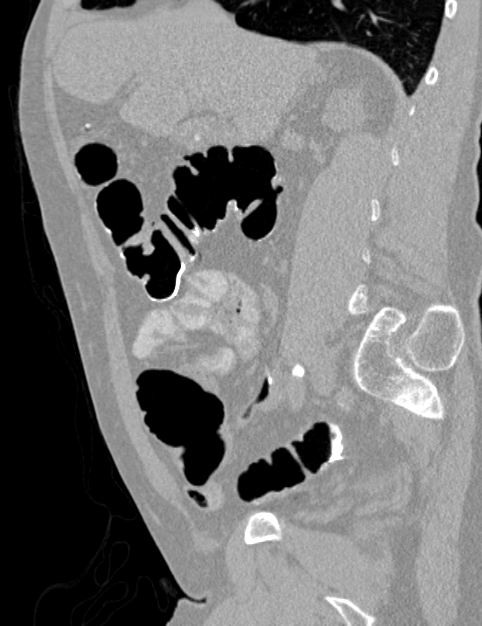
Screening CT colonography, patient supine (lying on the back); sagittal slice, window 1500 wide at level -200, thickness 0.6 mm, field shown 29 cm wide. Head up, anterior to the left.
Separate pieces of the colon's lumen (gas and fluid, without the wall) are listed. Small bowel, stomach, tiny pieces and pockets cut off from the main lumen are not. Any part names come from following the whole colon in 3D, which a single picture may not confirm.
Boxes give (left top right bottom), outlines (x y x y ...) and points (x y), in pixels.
The plane lies 4 cm right of the midline. 8 separate pieces of colon lumen.
1. Transverse colon: (75 144 116 184); 2.2 cm wide; no fluid.
2. Transverse colon: (97 180 142 243); 2.6 cm wide; no fluid.
3. Transverse colon: outline (154 231 160 231 180 264 174 277 173 290 163 298 156 298 147 290 146 284 151 278 149 273 145 272 139 276 129 270 124 253 126 248 140 246 143 256 152 254 156 248 152 242); 1.9 cm wide; gas-filled; some tagged residue lies along the wall.
4. Cecum: outline (147 370 169 370 188 378 222 405 222 419 215 431 223 444 222 457 201 485 194 485 186 476 182 457 186 448 163 442 145 422 147 411 141 409 137 397 137 380); 3.8 cm wide; gas-filled, no fluid.
5. Transverse colon running into the hepatic flexure: (161 215 193 253); 0.4 cm wide; gas only.
6. Hepatic flexure running into the ascending colon: outline (252 145 269 152 274 168 270 187 281 187 275 195 271 229 258 238 248 237 242 229 243 220 261 204 262 197 253 199 244 210 233 210 238 202 234 197 228 199 223 217 216 218 212 229 201 227 189 214 193 225 189 229 168 205 170 197 181 202 175 192 177 167 188 168 195 177 200 172 184 157 201 154 207 159 211 147 223 147 231 164 234 147); 2.7 cm wide; gas-filled; some tagged residue lies along the wall.
7. Sigmoid colon: outline (280 448 286 449 297 462 304 476 303 480 294 485 283 486 281 490 268 490 251 499 241 498 238 490 239 477 249 470 253 462 256 464 260 459 271 466 272 454); 1.8 cm wide; no fluid.
8. Sigmoid colon: outline (316 423 326 424 329 448 326 460 322 461 315 471 312 471 304 465 304 462 301 460 296 450 297 448 292 443 295 443 296 441 302 443 305 434 310 429 313 429 314 424); 1.7 cm wide; gas, with bright residue at its wall.